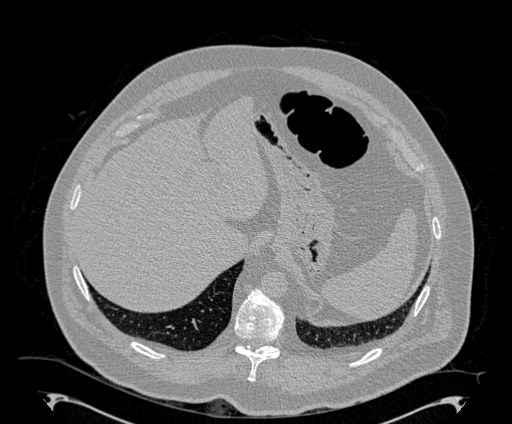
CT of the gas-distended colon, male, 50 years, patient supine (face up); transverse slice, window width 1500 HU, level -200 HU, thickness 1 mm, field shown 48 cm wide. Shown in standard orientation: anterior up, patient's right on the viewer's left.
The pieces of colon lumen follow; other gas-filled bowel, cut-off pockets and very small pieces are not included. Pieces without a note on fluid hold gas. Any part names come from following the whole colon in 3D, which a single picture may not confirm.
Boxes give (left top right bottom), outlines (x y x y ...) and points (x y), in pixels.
The slice lies about 20 cm above the iliac crests. Colon lumen: one piece.
1. Splenic flexure, on the patient's left: outline (304 91 308 96 321 96 330 101 331 105 324 109 330 115 337 107 354 119 363 131 362 137 367 137 361 156 347 165 335 167 322 161 321 149 313 152 301 145 299 135 288 126 288 117 295 108 285 113 281 101 287 94); 4.2 cm wide.